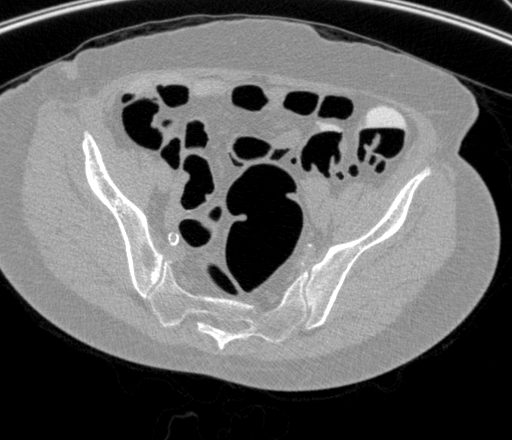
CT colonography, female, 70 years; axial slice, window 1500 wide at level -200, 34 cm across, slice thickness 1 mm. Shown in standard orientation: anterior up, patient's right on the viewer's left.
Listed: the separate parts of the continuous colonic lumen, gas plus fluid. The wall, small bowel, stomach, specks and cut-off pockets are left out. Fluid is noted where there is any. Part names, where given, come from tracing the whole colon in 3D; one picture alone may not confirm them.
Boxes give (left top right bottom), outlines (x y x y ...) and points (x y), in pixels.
Patient prone: fluid settles along the anterior wall.
Height: about 8 cm below the iliac crests. 4 separate pieces of colon lumen.
1. Rectum near the sigmoid colon: (210 267 235 293); 0.7 cm wide.
2. Sigmoid colon near the rectum, near the midline: (226 165 301 290); 3.8 cm wide.
3. Sigmoid colon, on the patient's left: outline (322 124 335 125 340 129 340 137 336 145 338 159 336 160 334 154 329 157 327 176 314 162 309 164 307 170 302 163 302 152 304 148 310 139 316 135 316 130); 1.8 cm wide; fluid fills about 15%, tagged bright, near 240 HU, up to 7 mm deep, fluid at (316 124 340 134).
4. Sigmoid colon near the descending colon, on the patient's left: outline (378 106 392 107 402 116 406 129 402 131 401 146 391 156 385 156 375 151 382 139 381 134 376 131 369 143 364 142 362 144 364 153 362 159 360 159 358 151 362 130 359 129 359 126 363 123 367 112); 1.9 cm wide; fluid fills about 50%, contrast-tagged, about 320 HU, up to 17 mm deep, fluid at (359 106 406 130).